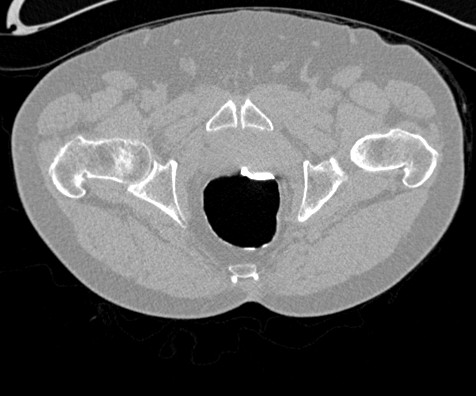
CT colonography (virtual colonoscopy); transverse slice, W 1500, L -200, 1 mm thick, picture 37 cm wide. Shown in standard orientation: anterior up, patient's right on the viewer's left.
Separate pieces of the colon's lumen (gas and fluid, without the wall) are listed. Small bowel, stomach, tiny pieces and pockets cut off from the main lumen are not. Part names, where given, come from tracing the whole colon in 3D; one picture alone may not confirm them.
Positions are pixels; a box gives two corners and an outline is an SVG path.
The fluid lies against the anterior wall of the bowel, so the patient is prone (lying on the front).
Level: about 15 cm below the top of the iliac crests. One piece of colon lumen.
| Part | Side | Place | Width | Content |
| --- | --- | --- | --- | --- |
| rectum | near the midline | x1=204 y1=167 x2=278 y2=246 | 5.3 cm | about 5% fluid, contrast-tagged, about 1550 HU, up to 12 mm deep, fluid at x1=240 y1=167 x2=273 y2=181 |